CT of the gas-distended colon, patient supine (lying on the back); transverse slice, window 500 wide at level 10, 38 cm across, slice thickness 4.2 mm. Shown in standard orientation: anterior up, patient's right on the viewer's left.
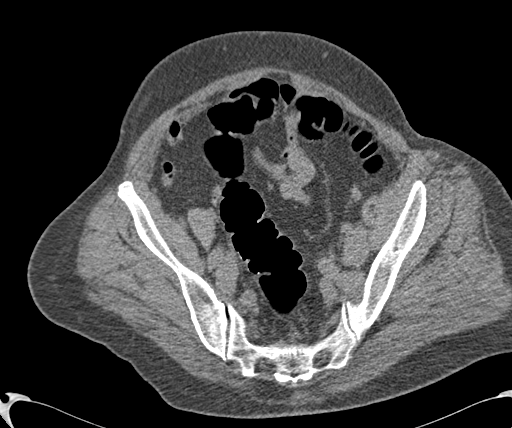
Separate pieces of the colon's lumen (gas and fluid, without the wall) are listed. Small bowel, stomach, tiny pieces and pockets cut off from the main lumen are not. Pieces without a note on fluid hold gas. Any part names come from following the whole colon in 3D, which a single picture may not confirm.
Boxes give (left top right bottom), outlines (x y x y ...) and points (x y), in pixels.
Level: about 8 cm below the iliac crests. 7 separate pieces of colon lumen.
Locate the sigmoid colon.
Near the midline, (207 136 240 175), 2.2 cm wide; near the midline, (209 97 254 131), 1.9 cm wide; sigmoid colon near the rectum, near the midline, outline (233 181 245 184 261 200 263 210 255 223 270 221 277 232 274 238 285 237 291 244 290 249 300 257 295 269 302 274 305 286 288 307 277 306 263 287 261 279 270 277 273 271 250 269 252 259 243 258 234 244 236 232 228 230 222 218 224 191), 2.7 cm wide; near the midline, (259 100 270 116), 0.9 cm wide; on the patient's left, outline (304 98 324 99 328 104 334 105 340 112 341 120 339 126 329 129 327 127 328 114 324 112 321 115 319 122 315 118 310 121 307 127 315 135 312 136 305 133 301 127 303 114 301 101), 1.5 cm wide; sigmoid colon near the descending colon, on the patient's left, (353 134 369 149), 0.7 cm wide.
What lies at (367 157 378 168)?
Sigmoid-descending junction, 0.6 cm wide.
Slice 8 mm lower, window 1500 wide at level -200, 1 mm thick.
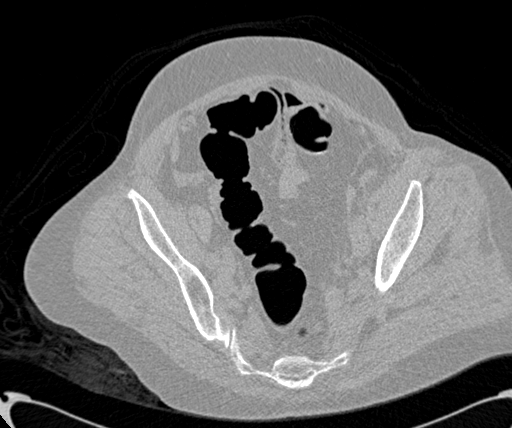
The open lumen of the colon shows in 2 places.
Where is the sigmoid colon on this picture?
Sigmoid colon near the rectum, near the midline, outline (260 92 275 99 271 121 261 129 257 125 249 137 227 133 246 147 248 170 241 181 261 202 248 226 266 227 269 241 281 243 304 276 300 306 286 323 269 316 256 282 258 273 282 265 254 266 257 254 238 246 235 236 242 228 230 228 221 208 224 179 215 176 200 149 202 140 218 131 209 109 243 95 253 103), 3.1 cm wide; on the patient's left, (290 107 330 150), 2.2 cm wide.
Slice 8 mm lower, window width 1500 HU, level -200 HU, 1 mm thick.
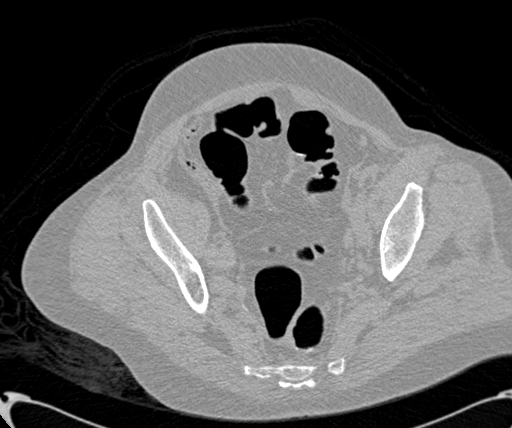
5 separate pieces of colon lumen.
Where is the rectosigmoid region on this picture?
(255 267 300 337), 3.4 cm wide; rectum near the sigmoid colon, (293 307 322 347), 1.9 cm wide.
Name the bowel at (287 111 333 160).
Sigmoid colon, 2.8 cm wide.
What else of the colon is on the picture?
Sigmoid colon, near the midline, outline (265 97 273 103 275 118 279 121 278 133 261 136 259 133 267 127 264 120 257 126 254 124 247 136 225 126 221 128 242 142 246 155 245 173 239 181 242 192 230 194 222 183 223 179 207 165 200 148 201 140 217 130 216 114 238 105 250 105), 3.0 cm wide.
Sigmoid colon, on the patient's left, outline (331 163 335 164 335 168 338 172 337 174 333 173 329 177 330 179 335 181 333 187 326 190 309 190 309 184 313 179 322 179 325 176 322 172 322 168), 0.9 cm wide.